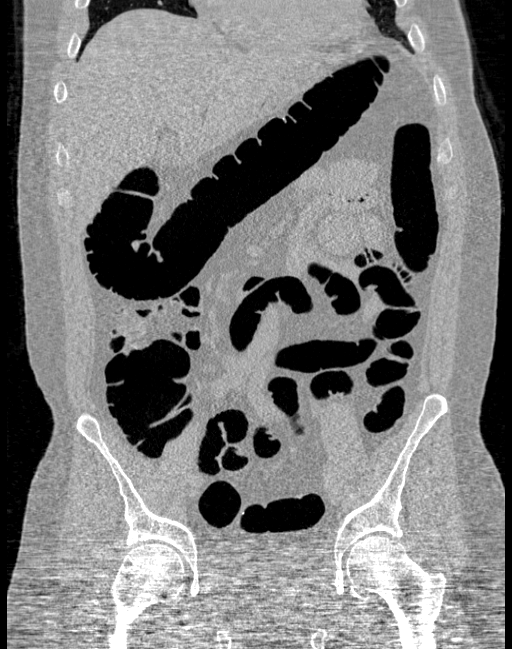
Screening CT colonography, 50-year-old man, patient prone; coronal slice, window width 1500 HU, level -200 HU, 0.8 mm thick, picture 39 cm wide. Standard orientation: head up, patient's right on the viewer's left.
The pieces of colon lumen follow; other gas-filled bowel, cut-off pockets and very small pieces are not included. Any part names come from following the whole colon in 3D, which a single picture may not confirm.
Pixels: a box is [left, top, right, bottom], an outline [x, y, x, y, ...], a point [x, y].
Colon lumen: 8 pieces.
1. Colonic loop, across the midline: outline [369, 59, 382, 79, 373, 80, 376, 94, 359, 118, 308, 168, 227, 226, 185, 285, 152, 299, 128, 298, 101, 285, 90, 269, 87, 255, 94, 251, 86, 250, 85, 239, 111, 194, 151, 200, 151, 214, 139, 232, 145, 237, 129, 244, 136, 253, 147, 243, 146, 256, 162, 262, 154, 238, 181, 204, 194, 199, 200, 180, 219, 179, 216, 163, 231, 155, 240, 164, 235, 152, 244, 141, 254, 138, 261, 146, 258, 132, 272, 119, 296, 123, 289, 109, 297, 102, 312, 109, 303, 97, 315, 84]; 4.2 cm wide; filled with gas.
2. Colonic loop, on the patient's right: [105, 339, 191, 456]; 4.0 cm wide; no fluid.
3. Colonic loop, on the patient's right: [119, 169, 158, 195]; 1.7 cm wide; filled with gas.
4. Colonic loop: [199, 481, 240, 527]; 2.9 cm wide; filled with gas.
5. Colonic loop, near the midline: [241, 494, 324, 532]; 2.4 cm wide; filled with gas.
6. Colonic loop, on the patient's left: outline [396, 387, 399, 387, 403, 392, 404, 399, 401, 414, 393, 421, 391, 426, 384, 430, 369, 430, 364, 424, 365, 416, 370, 412, 376, 414, 378, 412, 377, 406, 381, 404, 383, 395]; 1.7 cm wide; no fluid.
7. Colonic loop, on the patient's left: [375, 57, 388, 71]; 0.7 cm wide; gas only.
8. Colonic loop, on the patient's left: [391, 124, 437, 271]; 3.1 cm wide; filled with gas.